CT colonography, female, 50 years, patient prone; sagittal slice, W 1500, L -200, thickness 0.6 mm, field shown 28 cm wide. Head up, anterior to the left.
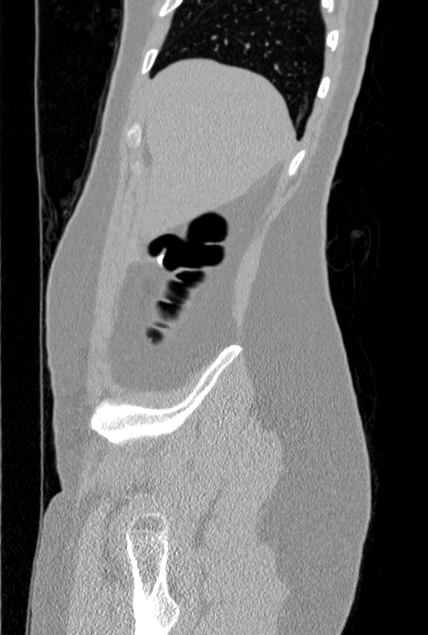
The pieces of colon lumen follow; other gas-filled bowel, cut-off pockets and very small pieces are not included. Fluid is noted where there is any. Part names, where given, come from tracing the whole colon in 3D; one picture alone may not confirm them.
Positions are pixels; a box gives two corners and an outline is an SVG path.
The plane lies 10 cm right of the midline. The open lumen of the colon shows in 3 places.
1. Right colic (hepatic) flexure running into the ascending colon: outline M207 213H214L225 222V235L220 241L203 243L221 247L222 257L219 262L200 267L178 265L174 269H168L163 263L166 247L157 254L150 253L149 247L153 240L165 234H172L186 242L190 224Z; 1.8 cm wide; gas-filled; some tagged residue lies along the wall.
2. Ascending colon: x1=159 y1=297 x2=179 y2=313; 0.6 cm wide.
3. Ascending colon near the right colic (hepatic) flexure: outline M184 271H200L202 275L198 280L194 281L191 285H187L185 287L184 296L181 297L175 295V293L171 289L170 284L173 281L182 282L183 281L176 275Z; 0.9 cm wide.